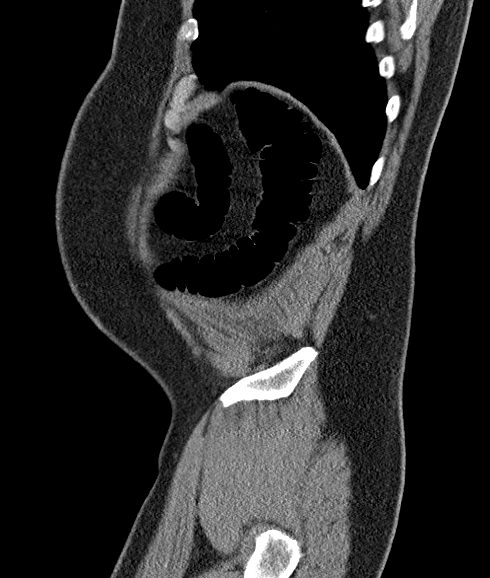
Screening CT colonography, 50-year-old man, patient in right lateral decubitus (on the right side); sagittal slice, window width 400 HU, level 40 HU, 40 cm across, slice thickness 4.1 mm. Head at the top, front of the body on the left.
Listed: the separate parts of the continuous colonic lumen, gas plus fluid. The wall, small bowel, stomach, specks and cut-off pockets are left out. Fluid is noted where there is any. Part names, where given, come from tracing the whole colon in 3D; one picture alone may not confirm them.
Positions are pixels; a box gives two corners and an outline is an SVG path.
The plane lies 13 cm left of the midline. The open lumen of the colon shows in 3 places.
1. Descending colon near the splenic flexure: outline M248 90L296 112L295 124L308 126L302 134L311 132L319 141L317 160H305L315 167L314 175L298 180L310 185L299 193L309 196L306 213L285 222L292 233L278 258H269L271 268L254 282L208 294L190 289L182 271V288L173 277V286L166 284L160 275L165 266L181 267L186 259L199 264L207 256L216 262L224 253L231 260V248L240 251L243 239L257 246L252 238L260 233L259 208L270 191L261 165L268 159L261 154L274 144L257 150L249 145L251 134L243 131L237 108Z; 3.5 cm wide.
2. Transverse colon: x1=160 y1=186 x2=227 y2=239; 2.4 cm wide.
3. Transverse colon: x1=189 y1=126 x2=229 y2=185; 2.4 cm wide.